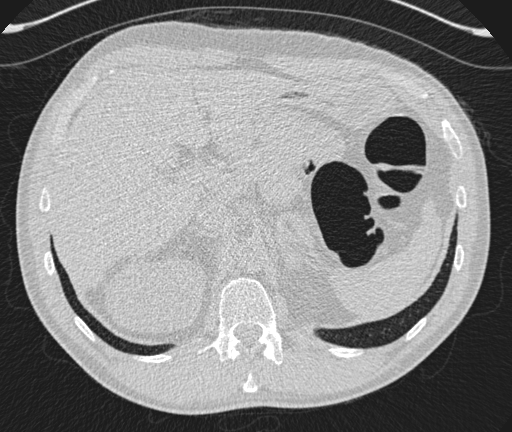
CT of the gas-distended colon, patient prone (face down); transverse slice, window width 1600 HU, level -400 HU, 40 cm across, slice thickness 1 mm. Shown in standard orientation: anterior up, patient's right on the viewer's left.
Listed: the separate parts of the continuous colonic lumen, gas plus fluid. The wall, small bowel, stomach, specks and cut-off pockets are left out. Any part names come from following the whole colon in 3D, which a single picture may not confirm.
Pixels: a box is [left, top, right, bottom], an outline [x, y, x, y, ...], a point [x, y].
Height: about 12 cm above the top of the iliac crests. 4 separate pieces of colon lumen.
| Part | Side | Place | Width | Content |
| --- | --- | --- | --- | --- |
| descending colon near the splenic flexure | on the patient's left | outline [332, 162, 343, 163, 361, 175, 366, 185, 362, 195, 369, 205, 363, 219, 373, 220, 365, 234, 374, 235, 376, 229, 380, 229, 383, 237, 370, 258, 357, 266, 344, 264, 339, 251, 329, 248, 313, 208, 314, 177, 321, 167] | 4.0 cm | filled with gas |
| transverse colon near the splenic flexure | on the patient's left | [365, 117, 424, 164] | 3.7 cm | no fluid |
| splenic flexure running into the transverse colon | on the patient's left | [378, 170, 420, 191] | 1.6 cm | no fluid |
| splenic flexure | on the patient's left | [379, 196, 399, 207] | 0.9 cm | filled with gas |